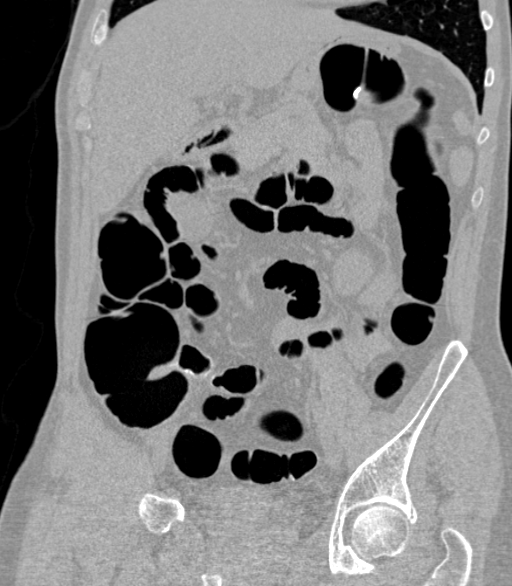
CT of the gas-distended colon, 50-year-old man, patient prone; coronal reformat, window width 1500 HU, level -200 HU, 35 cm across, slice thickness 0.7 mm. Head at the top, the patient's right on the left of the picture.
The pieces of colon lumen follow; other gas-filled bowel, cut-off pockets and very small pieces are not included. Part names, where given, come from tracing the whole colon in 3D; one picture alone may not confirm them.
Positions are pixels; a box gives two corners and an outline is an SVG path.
11 separate pieces of colon lumen.
Cecum near the ascending colon, on the patient's right, at x1=85 y1=303 x2=186 y2=427: 4.7 cm wide, gas-filled, no fluid. Transverse colon, on the patient's right, at x1=99 y1=214 x2=165 y2=298: 3.9 cm wide, no fluid. Sigmoid colon, on the patient's right, at x1=173 y1=426 x2=220 y2=477: 3.1 cm wide, no fluid. Sigmoid colon, near the midline, at x1=232 y1=450 x2=315 y2=483: 2.1 cm wide, gas only. Upper rectum or lowest sigmoid colon, near the midline, at x1=262 y1=412 x2=301 y2=439: 1.7 cm wide, no fluid. Transverse colon near the splenic flexure, on the patient's left, at x1=320 y1=44 x2=363 y2=110: 2.9 cm wide, gas, with bright residue at its wall. Transverse colon, on the patient's left, at x1=366 y1=49 x2=402 y2=101: 2.3 cm wide, filled with gas. Sigmoid colon near the descending colon, on the patient's left, at x1=375 y1=364 x2=403 y2=397: 1.5 cm wide, no fluid. Descending colon near the splenic flexure, on the patient's left, at x1=391 y1=124 x2=449 y2=302: 3.5 cm wide, gas only. Sigmoid-descending junction, on the patient's left, at x1=392 y1=304 x2=433 y2=344: 2.5 cm wide, filled with gas. Splenic flexure, on the patient's left, at x1=419 y1=92 x2=431 y2=108: 0.7 cm wide, filled with gas.